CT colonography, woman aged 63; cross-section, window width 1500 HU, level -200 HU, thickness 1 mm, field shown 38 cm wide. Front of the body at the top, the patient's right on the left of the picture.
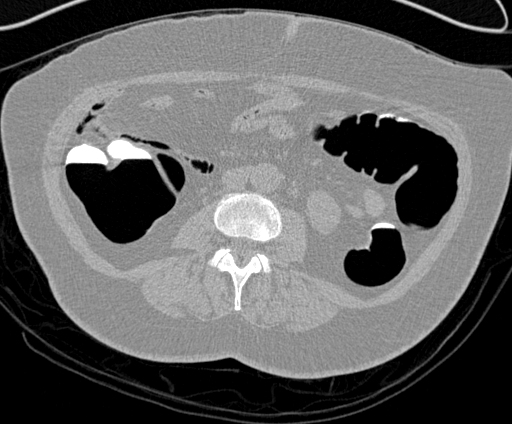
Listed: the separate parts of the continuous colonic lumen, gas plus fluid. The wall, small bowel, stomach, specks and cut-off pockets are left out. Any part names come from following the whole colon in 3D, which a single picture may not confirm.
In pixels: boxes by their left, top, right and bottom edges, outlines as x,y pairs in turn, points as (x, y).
Patient prone: fluid settles along the anterior wall.
Level: about 3 cm above the iliac crests. Colon lumen: 4 pieces.
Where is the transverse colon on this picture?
On the patient's left, outline (384,113,406,118,443,138,455,153,454,198,430,227,405,223,397,211,397,190,418,170,417,163,393,182,381,182,374,177,376,167,370,174,363,167,357,171,345,162,346,150,332,154,324,147,326,138,316,138,320,127,331,130,353,116,358,125,365,114,376,116,374,126,378,128), 3.8 cm wide, a little fluid, tagged (410 HU), up to 8 mm deep, fluid at (l=380, t=113, r=409, b=122).
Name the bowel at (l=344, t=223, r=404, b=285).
Descending colon, 2.7 cm wide, about 5% fluid, tagged (940 HU), up to 5 mm deep, fluid at (l=373, t=223, r=394, b=229).
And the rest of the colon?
Ascending colon near the cecum, on the patient's right, outline (120,139,146,151,174,197,173,205,155,218,141,236,126,242,111,240,97,227,66,174,69,152,83,144,106,154,104,169,110,172,122,162), 5.1 cm wide, about 15% fluid, tagged (1060 HU), up to 17 mm deep, fluid at (l=119, t=139, r=150, b=161) and (l=66, t=144, r=106, b=166).
Cecum near the ascending colon, on the patient's right, outline (159,154,172,158,180,165,183,171,184,180,179,190,176,189,169,178,166,170,158,158), 1.2 cm wide, filled with gas.
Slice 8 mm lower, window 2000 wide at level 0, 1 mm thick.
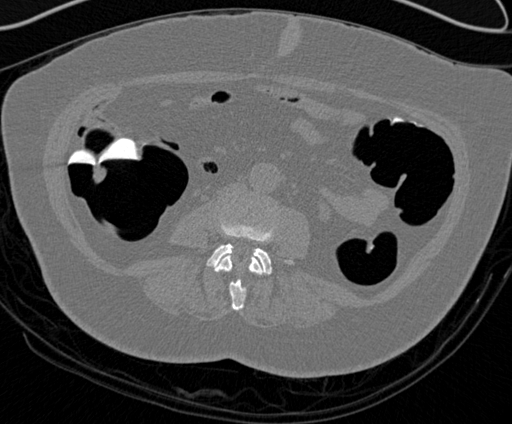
4 separate pieces of colon lumen.
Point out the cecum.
Stretch from the ascending colon to the cecum, on the patient's right, outline (120,138,134,143,138,162,143,158,144,147,154,146,176,156,187,172,179,197,165,206,150,232,135,240,124,239,113,223,94,216,87,200,73,192,68,169,73,153,88,152,95,161,91,165,91,179,99,184,108,171,99,159), 5.0 cm wide, about 10% fluid, tagged (1090 HU), up to 19 mm deep, fluid at (l=99, t=138, r=138, b=162) and (l=69, t=150, r=95, b=165); on the patient's right, (l=86, t=130, r=112, b=152), 1.5 cm wide, gas-filled, no fluid.
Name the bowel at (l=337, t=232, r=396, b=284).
Descending colon, 2.4 cm wide, filled with gas.
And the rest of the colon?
Transverse colon, on the patient's left, outline (394,117,440,137,452,158,451,190,435,214,420,224,403,220,403,209,395,205,396,193,407,174,400,174,392,187,380,184,371,176,376,162,365,164,354,154,356,138,363,128,368,129,371,137,377,123), 4.0 cm wide, under 5% fluid, tagged (470 HU), up to 7 mm deep, fluid at (l=390, t=117, r=405, b=125).
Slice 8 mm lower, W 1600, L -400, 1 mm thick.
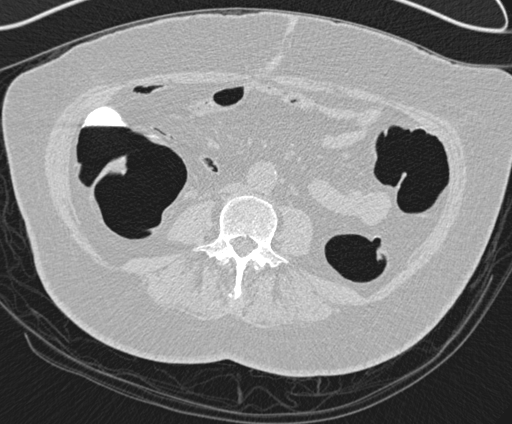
The open lumen of the colon shows in 3 places.
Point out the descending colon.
On the patient's left, (l=325, t=235, r=385, b=281), 3.2 cm wide, gas-filled, no fluid.
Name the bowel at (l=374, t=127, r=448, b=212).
Transverse colon, 3.4 cm wide, no fluid.
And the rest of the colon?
Cecum near the ascending colon, on the patient's right, outline (103,106,113,110,126,129,171,150,186,171,182,187,162,210,159,222,145,229,149,234,142,237,126,237,111,229,95,196,95,187,105,176,123,176,127,172,126,153,110,159,89,185,79,176,79,135,88,115), 4.4 cm wide, 5% of it is fluid, tagged (1100 HU), up to 16 mm deep, fluid at (l=84, t=106, r=125, b=127).